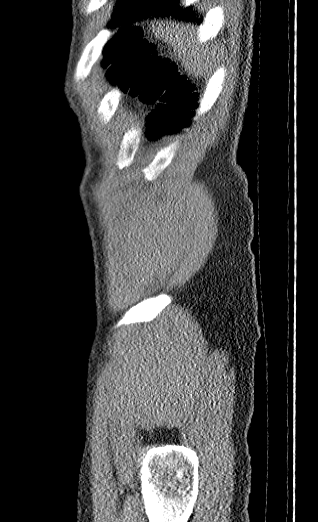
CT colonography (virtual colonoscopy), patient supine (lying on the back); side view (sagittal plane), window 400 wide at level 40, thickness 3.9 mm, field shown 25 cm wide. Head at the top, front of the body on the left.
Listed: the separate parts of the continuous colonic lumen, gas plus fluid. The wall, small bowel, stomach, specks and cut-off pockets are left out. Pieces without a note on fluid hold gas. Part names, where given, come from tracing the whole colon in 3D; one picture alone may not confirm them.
Positions are pixels; a box gives two corners and an outline is an SVG path.
The plane lies 14 cm left of the midline. The open lumen of the colon shows in one place.
1. Descending colon running into the left colic (splenic) flexure: outline M125 28L140 30L135 43L144 40V47L153 46L146 56L155 52L156 67L166 59L167 68L173 63V75L192 86L187 93L196 95L195 105L183 111L189 113L185 123L179 116L177 126L151 133L152 114L165 112L157 106L171 102L161 99L168 87L147 100L140 95L143 83L133 94L132 82L126 89L122 78L109 75L115 60L105 65L108 47Z; 2.6 cm wide.